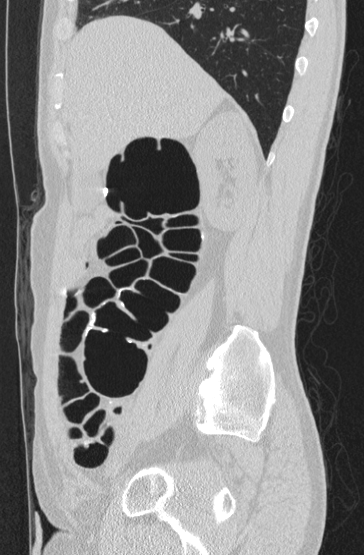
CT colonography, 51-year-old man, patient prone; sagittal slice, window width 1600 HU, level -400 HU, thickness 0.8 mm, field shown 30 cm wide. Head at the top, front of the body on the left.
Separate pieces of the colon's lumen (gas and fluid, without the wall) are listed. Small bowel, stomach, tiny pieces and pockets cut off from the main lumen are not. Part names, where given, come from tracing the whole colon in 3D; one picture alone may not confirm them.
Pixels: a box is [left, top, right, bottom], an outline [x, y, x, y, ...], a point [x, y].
The plane lies 6 cm right of the midline. The open lumen of the colon shows in 6 places.
Cecum near the ascending colon at outline [140, 280, 152, 281, 171, 292, 179, 303, 174, 310, 165, 311, 167, 321, 156, 331, 150, 329, 147, 339, 124, 337, 145, 354, 145, 370, 130, 393, 105, 395, 92, 386, 85, 372, 85, 341, 90, 330, 109, 331, 95, 324, 96, 310, 109, 302, 137, 320, 120, 298, 125, 291, 141, 295, 135, 287]: 4.5 cm wide, gas, with bright residue at its wall. Hepatic flexure at [106, 138, 198, 219]: 5.1 cm wide, gas-filled; some tagged residue lies along the wall. Ascending colon near the cecum at [150, 257, 194, 292]: 2.3 cm wide, no fluid. Ascending colon near the hepatic flexure at [163, 229, 200, 250]: 1.8 cm wide, no fluid. Ascending colon near the hepatic flexure at [167, 215, 197, 226]: 0.9 cm wide, filled with gas. Ascending colon at [170, 253, 196, 260]: 0.6 cm wide, gas only.